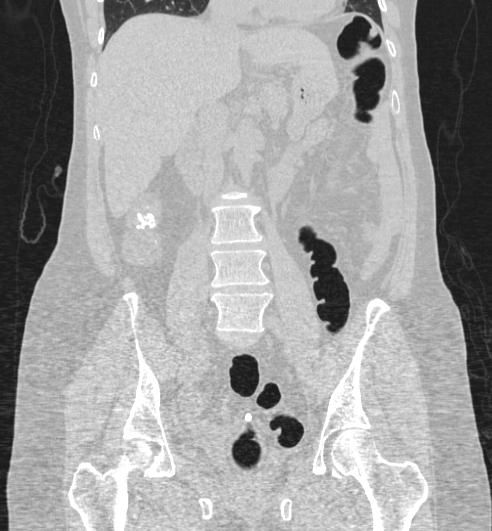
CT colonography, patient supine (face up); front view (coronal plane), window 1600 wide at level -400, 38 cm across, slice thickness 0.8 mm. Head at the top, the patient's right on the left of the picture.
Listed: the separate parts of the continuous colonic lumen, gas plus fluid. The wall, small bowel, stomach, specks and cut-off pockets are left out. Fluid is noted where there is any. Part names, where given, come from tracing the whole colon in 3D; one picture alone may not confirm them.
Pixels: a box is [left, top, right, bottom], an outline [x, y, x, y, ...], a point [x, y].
Colon lumen: 8 pieces.
| Part | Side | Place | Width | Content |
| --- | --- | --- | --- | --- |
| ascending colon | on the patient's right | outline [142, 200, 157, 200, 164, 210, 156, 216, 158, 227, 148, 229, 161, 235, 158, 240, 162, 244, 162, 255, 154, 265, 125, 260, 122, 244, 125, 234, 133, 229, 129, 226, 128, 217, 131, 215, 115, 215, 111, 212, 113, 208, 133, 209, 136, 207, 134, 205] | 2.8 cm | filled with fluid |
| sigmoid colon | near the midline | [230, 355, 258, 396] | 2.2 cm | gas |
| rectum | near the midline | [233, 432, 259, 467] | 1.9 cm | gas |
| sigmoid colon | near the midline | [257, 384, 279, 408] | 1.4 cm | gas |
| sigmoid colon | on the patient's left | outline [280, 415, 284, 417, 294, 418, 302, 427, 303, 432, 299, 440, 294, 445, 282, 445, 279, 441, 279, 436, 282, 433, 282, 428, 280, 426, 275, 429, 271, 428, 271, 422, 275, 420, 275, 417] | 1.6 cm | gas |
| descending colon near the sigmoid colon | on the patient's left | outline [303, 228, 313, 233, 316, 239, 332, 247, 335, 259, 330, 265, 341, 275, 348, 291, 349, 306, 346, 318, 335, 330, 328, 328, 331, 322, 322, 319, 317, 311, 318, 305, 324, 304, 326, 300, 318, 299, 314, 291, 314, 282, 319, 277, 311, 273, 311, 267, 316, 262, 312, 259, 314, 252, 307, 251, 304, 242, 300, 240] | 2.1 cm | gas |
| splenic flexure | on the patient's left | outline [357, 16, 363, 17, 370, 26, 366, 36, 367, 40, 370, 41, 378, 35, 380, 42, 378, 46, 373, 47, 367, 41, 359, 40, 357, 42, 358, 45, 355, 52, 348, 57, 344, 57, 340, 53, 337, 45, 338, 38, 345, 27, 352, 23, 354, 17] | 1.6 cm | gas |
| descending colon near the splenic flexure | on the patient's left | [354, 58, 384, 121] | 1.9 cm | gas |